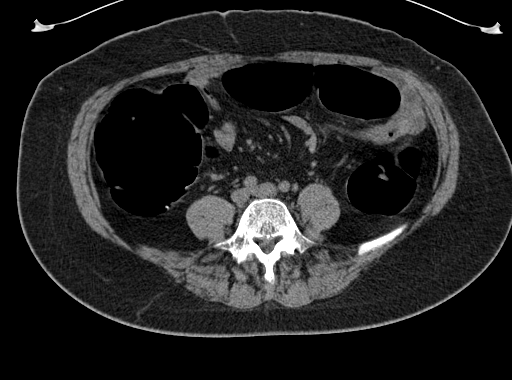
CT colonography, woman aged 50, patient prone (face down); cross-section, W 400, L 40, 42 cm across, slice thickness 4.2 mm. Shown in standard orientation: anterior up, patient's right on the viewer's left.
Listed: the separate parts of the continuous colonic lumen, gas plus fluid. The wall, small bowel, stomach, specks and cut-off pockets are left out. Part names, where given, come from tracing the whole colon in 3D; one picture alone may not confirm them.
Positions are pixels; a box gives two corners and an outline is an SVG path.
Level: at the iliac crests. Colon lumen: 6 pieces.
1. Cecum near the ascending colon, on the patient's right: x1=96 y1=91 x2=200 y2=213; 6.4 cm wide; filled with gas.
2. Cecum, on the patient's right: outline M173 86L192 87L197 92L205 110V116L200 123H197L164 91Z; 1.8 cm wide; gas only.
3. Sigmoid colon, near the midline: x1=226 y1=64 x2=310 y2=109; 3.7 cm wide; gas only.
4. Sigmoid colon, on the patient's left: x1=318 y1=66 x2=398 y2=117; 3.7 cm wide; gas only.
5. Descending colon near the sigmoid colon, on the patient's left: x1=348 y1=165 x2=413 y2=213; 2.8 cm wide; filled with gas.
6. Descending colon, on the patient's left: x1=402 y1=153 x2=416 y2=172; 1.0 cm wide; no fluid.